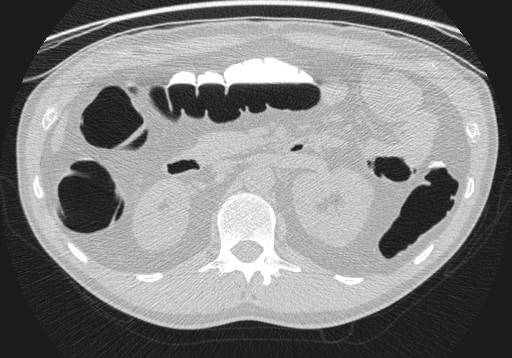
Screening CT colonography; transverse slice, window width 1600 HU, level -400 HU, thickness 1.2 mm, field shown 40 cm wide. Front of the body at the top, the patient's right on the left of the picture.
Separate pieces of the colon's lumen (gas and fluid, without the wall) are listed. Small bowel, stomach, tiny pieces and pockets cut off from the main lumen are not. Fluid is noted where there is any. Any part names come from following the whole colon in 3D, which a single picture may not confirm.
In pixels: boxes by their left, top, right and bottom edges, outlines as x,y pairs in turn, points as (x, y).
Patient prone (face down): fluid settles along the front wall.
The slice lies about 11 cm above the iliac crests. 5 separate pieces of colon lumen.
1. Ascending colon near the hepatic flexure, on the patient's right: (l=58, t=161, r=118, b=232); 4.1 cm wide.
2. Transverse colon, on the patient's right: (l=81, t=86, r=142, b=148); 3.8 cm wide.
3. Transverse colon running into the hepatic flexure, on the patient's right: (l=131, t=131, r=146, b=147); 0.5 cm wide.
4. Transverse colon, across the midline: outline (265,58,279,60,307,74,317,88,317,101,299,109,278,108,265,102,265,108,257,112,250,111,246,104,244,110,237,109,239,114,235,118,217,122,209,116,207,108,201,116,190,115,183,107,179,115,167,115,152,98,153,89,162,89,167,112,171,114,174,110,169,84,174,75,221,75,234,64); 3.6 cm wide; fluid fills about 40%, tagged (610 HU), up to 24 mm deep, fluid at (l=169, t=58, r=313, b=88).
5. Descending colon, on the patient's left: outline (441,168,457,183,454,194,451,193,448,198,453,200,452,205,443,217,420,233,413,242,386,257,379,247,381,239,400,216,401,209,412,192,417,187,430,186,431,182,425,177,431,171); 3.0 cm wide; gas-filled; some tagged residue lies along the wall.